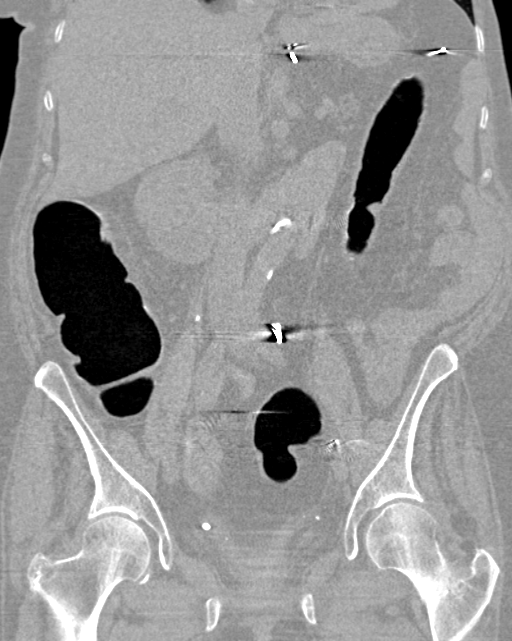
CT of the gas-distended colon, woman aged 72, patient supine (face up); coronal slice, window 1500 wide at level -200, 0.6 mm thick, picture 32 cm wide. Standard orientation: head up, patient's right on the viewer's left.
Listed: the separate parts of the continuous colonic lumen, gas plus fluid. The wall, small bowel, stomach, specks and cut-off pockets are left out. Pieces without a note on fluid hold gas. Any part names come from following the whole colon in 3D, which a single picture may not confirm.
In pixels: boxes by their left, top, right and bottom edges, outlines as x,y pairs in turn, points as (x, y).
4 separate pieces of colon lumen.
1. Colon, on the patient's right: outline (56,202,76,203,96,216,99,241,109,244,124,267,123,282,136,290,142,309,157,330,156,359,110,382,93,384,78,373,76,366,81,364,81,357,69,350,62,338,61,326,66,315,50,309,39,286,34,226,39,212); 5.0 cm wide; gas-filled; some tagged residue lies along the wall.
2. Colon, on the patient's right: (l=102, t=379, r=151, b=415); 1.9 cm wide.
3. Colon, near the midline: outline (285,389,300,390,312,400,319,413,320,425,318,431,304,442,287,445,295,470,289,478,277,480,265,470,264,453,255,443,255,429,261,413,287,412,262,410,275,394); 2.4 cm wide.
4. Colon, on the patient's left: outline (412,79,421,90,421,109,413,135,390,171,387,190,381,199,364,207,372,216,373,224,364,246,359,251,352,250,348,246,349,219,356,204,354,194,371,129,396,88); 2.5 cm wide; gas-filled; some tagged residue lies along the wall.